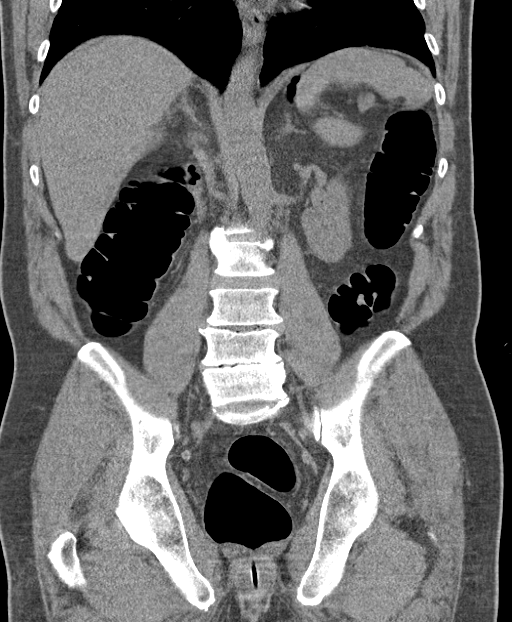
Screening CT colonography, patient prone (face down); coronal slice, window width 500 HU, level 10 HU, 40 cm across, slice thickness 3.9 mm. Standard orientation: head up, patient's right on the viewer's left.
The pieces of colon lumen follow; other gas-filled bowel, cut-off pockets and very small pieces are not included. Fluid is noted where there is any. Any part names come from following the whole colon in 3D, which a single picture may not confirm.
Positions are pixels; a box gives two corners and an outline is an SVG path.
7 separate pieces of colon lumen.
1. Ascending colon near the hepatic flexure, on the patient's right: outline M125 189L188 193L192 199L189 212L170 210L187 217L188 224L180 230L183 234L177 247L169 252L165 270L151 278L154 286L150 296L138 301L145 304L146 311L136 320L93 306L79 285L81 277L88 283L93 280L90 273L82 272V264L93 249L105 262L110 260L96 247L102 235L114 240L119 234L104 229L109 211L116 210L119 203L131 211L139 203L122 199Z; 4.5 cm wide.
2. Ascending colon, on the patient's right: outline M94 315L114 320L126 325L127 327L123 332L118 334L109 335L103 333L97 329L93 320Z; 1.2 cm wide.
3. Ascending colon near the hepatic flexure, on the patient's right: x1=159 y1=184 x2=180 y2=188; 0.4 cm wide.
4. Rectum, near the midline: x1=205 y1=475 x2=290 y2=547; 4.6 cm wide.
5. Upper rectum or lowest sigmoid colon, near the midline: outline M248 437L266 438L284 452L293 474V482L288 489H277L256 474L234 466L230 462V451L233 445L240 439Z; 2.9 cm wide.
6. Descending colon, on the patient's left: outline M378 265L388 268L394 281L387 294V303L375 307L380 294L377 290L370 292V304L366 301V295L358 292L354 297V302L358 307L365 306L370 315L364 321L346 329L344 323L335 320L331 315L330 300L333 295L339 298L342 296L338 291L342 286L355 290L351 282L353 275L361 276L368 285L372 286L374 283L367 269Z; 2.0 cm wide.
7. Descending colon near the left colic (splenic) flexure, on the patient's left: x1=365 y1=113 x2=434 y2=247; 3.7 cm wide.